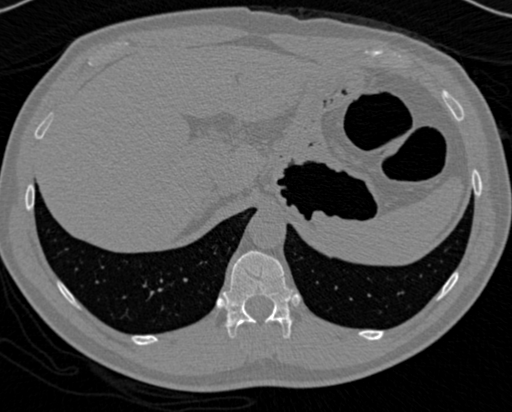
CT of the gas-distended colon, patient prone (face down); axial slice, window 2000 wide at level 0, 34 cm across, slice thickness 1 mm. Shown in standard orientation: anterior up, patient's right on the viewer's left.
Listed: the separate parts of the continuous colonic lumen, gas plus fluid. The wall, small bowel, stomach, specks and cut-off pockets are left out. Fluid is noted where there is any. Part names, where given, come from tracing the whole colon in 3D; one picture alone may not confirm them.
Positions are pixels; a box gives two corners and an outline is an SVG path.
Level: about 16 cm above the iliac crests. The open lumen of the colon shows in 2 places.
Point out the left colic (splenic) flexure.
On the patient's left, x1=344 y1=92 x2=411 y2=149, 3.4 cm wide.
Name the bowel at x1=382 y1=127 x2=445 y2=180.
Descending colon near the left colic (splenic) flexure, 2.9 cm wide.